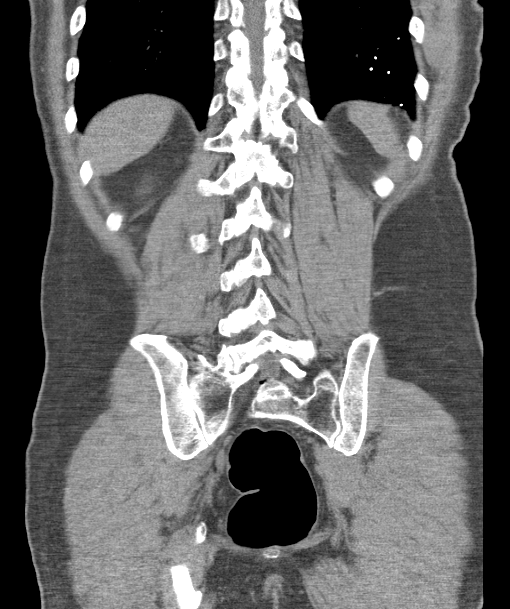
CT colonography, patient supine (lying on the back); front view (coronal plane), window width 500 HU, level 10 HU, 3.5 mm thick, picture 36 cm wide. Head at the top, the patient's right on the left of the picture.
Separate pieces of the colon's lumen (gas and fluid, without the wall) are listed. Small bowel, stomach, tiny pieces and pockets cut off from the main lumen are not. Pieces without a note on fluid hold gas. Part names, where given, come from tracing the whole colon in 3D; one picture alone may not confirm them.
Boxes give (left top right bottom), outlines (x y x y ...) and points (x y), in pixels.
Colon lumen: one piece.
1. Rectum near the sigmoid colon, near the midline: (229 429 315 546); 4.3 cm wide.